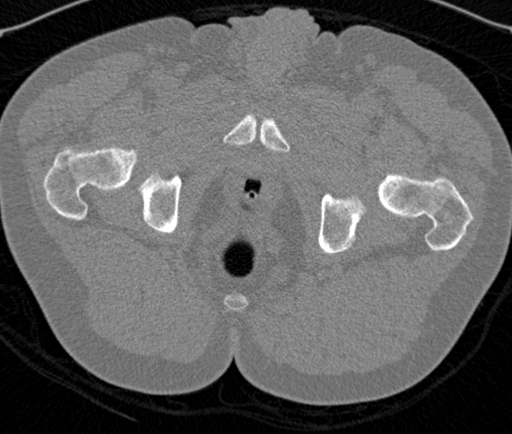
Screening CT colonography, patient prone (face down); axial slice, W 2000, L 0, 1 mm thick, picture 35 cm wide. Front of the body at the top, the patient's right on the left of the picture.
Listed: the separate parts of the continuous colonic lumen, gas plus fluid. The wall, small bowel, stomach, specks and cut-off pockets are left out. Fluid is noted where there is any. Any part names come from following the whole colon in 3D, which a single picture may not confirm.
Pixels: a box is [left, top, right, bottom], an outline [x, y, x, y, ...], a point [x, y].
The slice lies about 16 cm below the iliac crests. The open lumen of the colon shows in 2 places.
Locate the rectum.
Near the midline, [225, 243, 252, 275], 1.8 cm wide; near the midline, [245, 180, 259, 191], 0.5 cm wide.